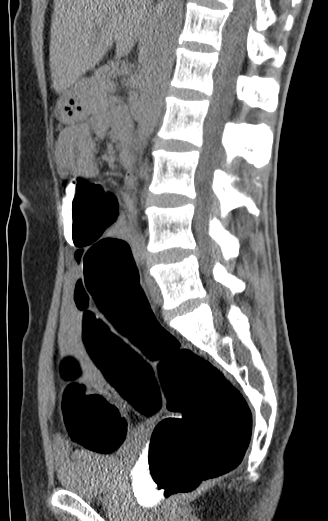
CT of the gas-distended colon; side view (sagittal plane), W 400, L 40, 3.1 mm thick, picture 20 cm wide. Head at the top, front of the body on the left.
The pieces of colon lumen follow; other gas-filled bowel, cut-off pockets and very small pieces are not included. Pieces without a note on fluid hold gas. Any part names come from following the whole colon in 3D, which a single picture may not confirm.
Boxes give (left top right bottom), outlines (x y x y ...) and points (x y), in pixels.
Position: prone (lying on the front), as the fluid layers on the front side.
The plane lies in the midline. 6 separate pieces of colon lumen.
| Part | Place | Width | Content |
| --- | --- | --- | --- |
| transverse colon | (63 182 117 245) | 2.7 cm | 25% of it is fluid, contrast-tagged, about 740 HU, up to 9 mm deep, fluid at (63 182 76 245) |
| sigmoid colon | (63 387 125 451) | 2.9 cm | gas |
| cecum | (64 362 76 377) | 0.7 cm | gas |
| sigmoid colon near the rectum | outline (104 239 116 239 129 248 138 286 153 318 178 344 167 354 155 359 148 355 100 308 89 290 85 256) | 3.2 cm | gas |
| sigmoid colon | outline (88 319 99 321 147 367 158 397 154 409 139 409 122 395 96 363 84 337 84 326) | 2.3 cm | gas |
| rectum | (150 351 250 494) | 4.3 cm | gas, with bright residue at its wall |